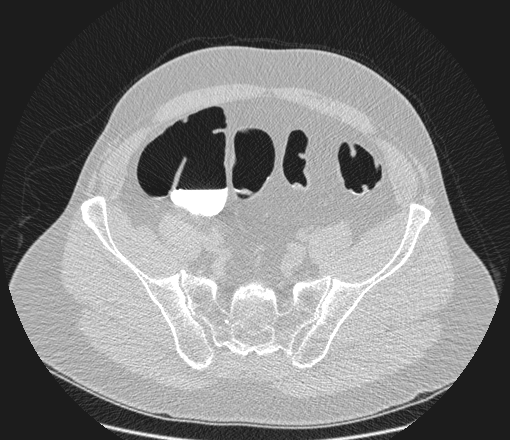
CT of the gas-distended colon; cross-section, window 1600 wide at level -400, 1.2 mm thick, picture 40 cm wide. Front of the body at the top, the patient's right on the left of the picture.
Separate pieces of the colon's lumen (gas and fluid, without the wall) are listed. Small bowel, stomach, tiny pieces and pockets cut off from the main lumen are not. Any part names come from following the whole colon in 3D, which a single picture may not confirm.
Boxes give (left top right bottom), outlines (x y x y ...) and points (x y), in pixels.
Patient supine (face up): fluid settles along the back wall.
The slice lies about 6 cm below the top of the iliac crests. 4 separate pieces of colon lumen.
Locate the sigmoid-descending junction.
On the patient's left, outline (344 143 347 145 349 149 348 153 352 158 356 156 357 150 355 145 357 145 372 157 373 166 377 173 380 166 380 177 371 188 366 183 362 183 360 185 361 191 358 192 345 185 338 156 340 147), 2.2 cm wide, filled with gas.
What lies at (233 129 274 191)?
Sigmoid colon, 3.0 cm wide, no fluid.
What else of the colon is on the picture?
Stretch from the ascending colon to the cecum, on the patient's right, (137 107 226 215), 3.7 cm wide, about 20% fluid, contrast-tagged, about 1630 HU, up to 23 mm deep, fluid at (175 187 226 215).
Sigmoid colon, on the patient's left, (283 130 306 185), 1.5 cm wide, filled with gas.